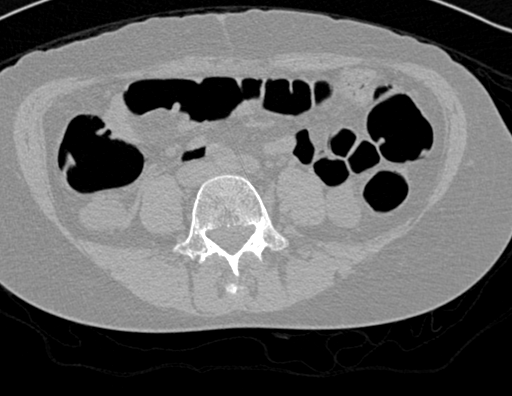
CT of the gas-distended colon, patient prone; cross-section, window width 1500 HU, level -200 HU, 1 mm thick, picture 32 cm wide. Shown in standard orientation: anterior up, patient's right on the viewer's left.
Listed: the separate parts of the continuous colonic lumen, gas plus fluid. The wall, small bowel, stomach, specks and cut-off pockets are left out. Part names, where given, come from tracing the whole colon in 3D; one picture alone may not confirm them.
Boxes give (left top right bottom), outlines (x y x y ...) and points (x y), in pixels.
The slice lies at the iliac crests. 6 separate pieces of colon lumen.
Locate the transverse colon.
Near the midline, outline (217 77 233 79 241 91 243 80 260 80 258 95 243 98 224 117 201 121 181 110 177 100 170 108 158 106 137 113 130 109 124 96 130 85 139 81 177 79 200 84 204 79), 2.5 cm wide, gas only; on the patient's left, (264 80 310 114), 1.6 cm wide, gas-filled, no fluid; on the patient's left, (315 82 329 101), 0.8 cm wide, gas-filled, no fluid; on the patient's left, (368 95 432 161), 2.8 cm wide, gas-filled, no fluid.
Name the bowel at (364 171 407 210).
Descending colon, 2.3 cm wide, gas only.
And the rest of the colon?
Ascending colon, on the patient's right, (58 115 142 191), 3.2 cm wide, gas only.